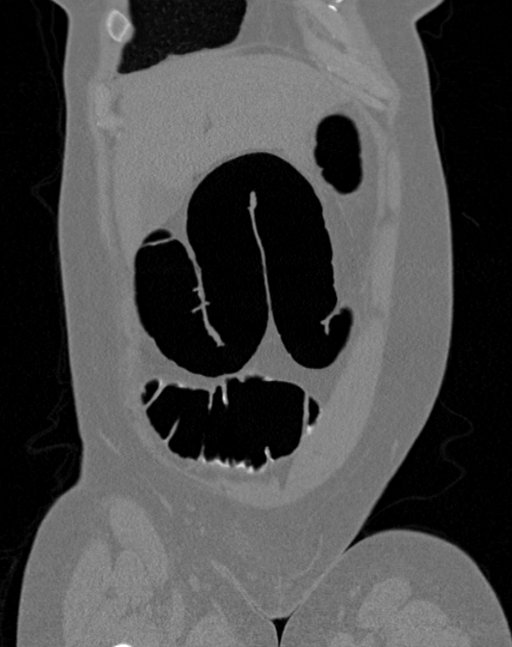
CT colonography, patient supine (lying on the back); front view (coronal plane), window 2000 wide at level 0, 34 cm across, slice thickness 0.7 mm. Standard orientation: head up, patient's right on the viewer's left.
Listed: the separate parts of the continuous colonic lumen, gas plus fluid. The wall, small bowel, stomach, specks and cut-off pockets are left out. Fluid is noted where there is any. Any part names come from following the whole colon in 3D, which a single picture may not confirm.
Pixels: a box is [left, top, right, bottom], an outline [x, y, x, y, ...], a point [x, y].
The open lumen of the colon shows in 6 places.
Colonic loop, across the midline, at [136, 153, 350, 376]: 4.4 cm wide. Colonic loop, on the patient's right, at [143, 381, 157, 403]: 0.6 cm wide. Colonic loop, on the patient's right, at [144, 231, 169, 242]: 0.6 cm wide. Colonic loop, across the midline, at [147, 377, 303, 467]: 4.3 cm wide, gas-filled; some tagged residue lies along the wall. Colonic loop, on the patient's left, at [309, 399, 317, 423]: 0.6 cm wide. Colonic loop, on the patient's left, at [315, 115, 360, 192]: 2.8 cm wide.